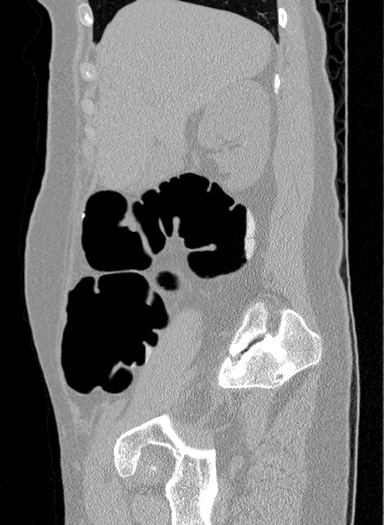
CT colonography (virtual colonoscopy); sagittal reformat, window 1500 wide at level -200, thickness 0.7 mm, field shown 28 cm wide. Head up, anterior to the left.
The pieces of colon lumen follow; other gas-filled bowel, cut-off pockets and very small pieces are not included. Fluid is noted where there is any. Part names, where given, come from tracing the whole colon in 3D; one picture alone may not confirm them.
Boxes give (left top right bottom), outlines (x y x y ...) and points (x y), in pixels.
Patient supine (face up): fluid settles along the posterior wall.
The plane lies 6 cm right of the midline. 4 separate pieces of colon lumen.
1. Cecum near the ascending colon: (62 272 167 392); 5.1 cm wide; a little fluid, contrast-tagged, about 300 HU, up to 5 mm deep, fluid at (144 347 150 360).
2. Transverse colon near the hepatic flexure: (82 191 150 271); 3.3 cm wide.
3. Hepatic flexure running into the ascending colon: outline (186 173 207 179 207 192 213 183 217 184 233 200 228 206 230 211 238 204 250 210 255 246 250 258 233 271 212 277 197 274 189 264 189 254 213 252 217 246 213 242 186 246 179 234 181 222 177 215 171 218 170 235 162 219 157 218 164 243 158 252 153 252 133 211 136 202 144 204 142 197 147 191 159 193 160 184); 3.6 cm wide; about 5% fluid, tagged (320 HU), up to 9 mm deep, fluid at (243 209 255 259).
4. Ascending colon: (158 272 175 289); 1.0 cm wide.